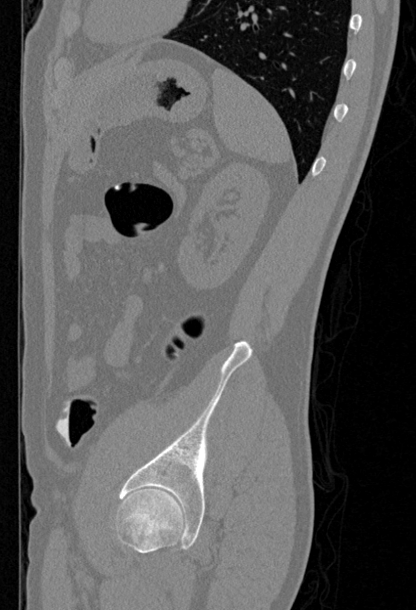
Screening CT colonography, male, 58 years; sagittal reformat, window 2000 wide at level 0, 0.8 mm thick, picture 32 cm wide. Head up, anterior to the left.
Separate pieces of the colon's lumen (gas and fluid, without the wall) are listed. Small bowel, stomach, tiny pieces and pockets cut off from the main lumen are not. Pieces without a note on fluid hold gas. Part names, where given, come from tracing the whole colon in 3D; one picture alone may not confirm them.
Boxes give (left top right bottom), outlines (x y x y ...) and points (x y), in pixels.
The fluid lies against the anterior wall of the bowel, so the patient is prone.
The plane lies 7 cm left of the midline. 3 separate pieces of colon lumen.
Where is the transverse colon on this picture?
(105 183 172 235), 2.9 cm wide.
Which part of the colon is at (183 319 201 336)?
Descending colon near the sigmoid colon, 1.4 cm wide.
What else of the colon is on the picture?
Sigmoid colon, outline (75 400 87 402 89 407 95 411 91 415 93 422 91 426 83 432 72 445 65 440 56 426 64 416 65 407 71 405), 2.2 cm wide, 30% of it is fluid, tagged (590 HU), up to 12 mm deep, fluid at (56 405 71 443).